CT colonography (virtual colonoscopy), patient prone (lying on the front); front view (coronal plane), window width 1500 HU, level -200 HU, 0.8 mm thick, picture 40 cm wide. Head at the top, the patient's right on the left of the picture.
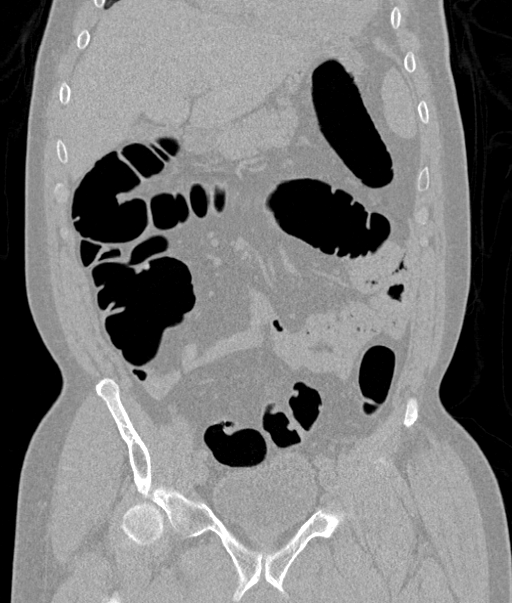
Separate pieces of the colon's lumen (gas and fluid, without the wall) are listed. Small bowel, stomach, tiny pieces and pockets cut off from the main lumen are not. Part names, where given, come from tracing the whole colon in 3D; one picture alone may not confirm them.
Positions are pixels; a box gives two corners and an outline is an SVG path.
Colon lumen: 15 pieces.
1. Transverse colon, on the patient's right: x1=72 y1=152 x2=146 y2=242; 3.4 cm wide; gas only.
2. Cecum, on the patient's right: outline M164 257L186 266L194 302L179 321L162 330L153 356L134 364L125 358L106 329V318L126 307L112 308L114 300L105 308L100 307L98 293L105 285L95 284L93 269L103 263H117L138 274L150 268V261Z; 4.7 cm wide; filled with gas.
3. Transverse colon, on the patient's right: outline M135 143L141 144L148 148L163 164L158 172L145 176L124 156L122 153L123 149L126 146Z; 1.8 cm wide; filled with gas.
4. Cecum, on the patient's right: outline M155 236H161L166 241L165 249L147 256L140 262L133 264L129 263L131 260L133 250L140 244L154 238Z; 1.2 cm wide; gas-filled, no fluid.
5. Transverse colon, on the patient's right: x1=151 y1=193 x2=187 y2=228; 2.2 cm wide; gas-filled, no fluid.
6. Transverse colon near the hepatic flexure, on the patient's right: x1=160 y1=139 x2=177 y2=155; 0.9 cm wide; gas-filled, no fluid.
7. Transverse colon, on the patient's right: x1=190 y1=185 x2=206 y2=216; 1.2 cm wide; gas-filled, no fluid.
8. Sigmoid colon, near the midline: x1=205 y1=424 x2=265 y2=466; 2.8 cm wide; gas only.
9. Transverse colon, near the midline: x1=215 y1=193 x2=223 y2=210; 0.7 cm wide; gas only.
10. Sigmoid colon, near the midline: outline M266 413L270 415L282 413L288 421L285 427L289 431L294 430L299 438V441L285 446L278 445L272 438L270 432L264 428L263 418Z; 1.5 cm wide; gas-filled, no fluid.
11. Transverse colon, on the patient's left: outline M299 179L327 184L332 195L337 189L347 193L351 197L349 204L356 202L366 212L367 229L371 228L372 213L383 216L389 225L386 238L374 251L369 249L364 255L351 257L350 252L338 255V246L332 253H326L287 232L269 201L280 184Z; 4.6 cm wide; gas-filled, no fluid.
12. Sigmoid colon, on the patient's left: outline M297 383H302L306 387L315 390L320 399V403L317 405L318 413L308 429H305L296 419L289 402L291 397H297L299 394V390L294 388Z; 2.0 cm wide; gas only.
13. Splenic flexure running into the transverse colon, on the patient's left: outline M329 60L339 63L352 79L388 153L392 176L381 186L364 183L321 130L312 93L313 73Z; 3.7 cm wide; filled with gas.
14. Sigmoid colon, on the patient's left: x1=359 y1=346 x2=394 y2=402; 2.5 cm wide; gas-filled, no fluid.
15. Sigmoid colon, on the patient's left: x1=364 y1=403 x2=375 y2=413; 0.7 cm wide; gas only.